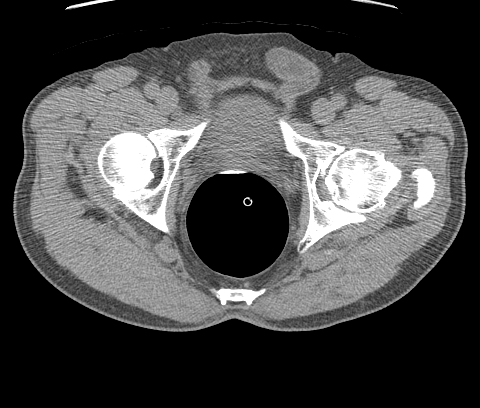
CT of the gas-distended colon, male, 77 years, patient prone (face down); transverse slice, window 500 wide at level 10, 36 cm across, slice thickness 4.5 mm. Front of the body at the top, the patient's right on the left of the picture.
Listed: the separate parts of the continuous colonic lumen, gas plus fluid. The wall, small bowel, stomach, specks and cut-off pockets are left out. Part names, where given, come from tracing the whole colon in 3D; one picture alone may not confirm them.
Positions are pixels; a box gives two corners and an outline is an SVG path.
Level: about 14 cm below the iliac crests. The open lumen of the colon shows in one place.
| Part | Side | Place | Width | Content |
| --- | --- | --- | --- | --- |
| rectum | near the midline | x1=187 y1=170 x2=287 y2=276 | 7.3 cm | a little fluid, tagged bright, near 340 HU, up to 4 mm deep, fluid at x1=220 y1=170 x2=246 y2=174 |